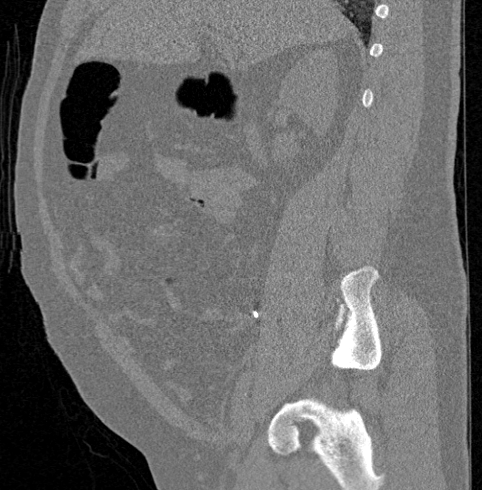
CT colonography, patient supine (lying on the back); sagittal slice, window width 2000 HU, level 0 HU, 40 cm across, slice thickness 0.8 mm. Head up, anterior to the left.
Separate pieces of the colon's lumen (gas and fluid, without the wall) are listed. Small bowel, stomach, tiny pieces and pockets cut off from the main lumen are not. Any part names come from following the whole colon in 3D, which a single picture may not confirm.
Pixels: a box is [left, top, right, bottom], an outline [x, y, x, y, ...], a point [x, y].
The plane lies 5 cm right of the midline. The open lumen of the colon shows in 3 places.
1. Transverse colon: outline [92, 61, 111, 65, 118, 72, 119, 81, 107, 96, 115, 100, 99, 120, 100, 128, 91, 145, 92, 158, 82, 162, 70, 159, 64, 150, 67, 138, 63, 132, 60, 108, 68, 95, 67, 89, 76, 67]; 3.5 cm wide; gas only.
2. Transverse colon: [69, 164, 86, 178]; 1.1 cm wide; gas only.
3. Hepatic flexure: [177, 73, 235, 117]; 2.6 cm wide; filled with gas.